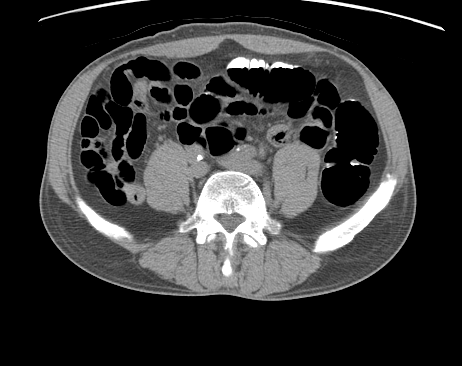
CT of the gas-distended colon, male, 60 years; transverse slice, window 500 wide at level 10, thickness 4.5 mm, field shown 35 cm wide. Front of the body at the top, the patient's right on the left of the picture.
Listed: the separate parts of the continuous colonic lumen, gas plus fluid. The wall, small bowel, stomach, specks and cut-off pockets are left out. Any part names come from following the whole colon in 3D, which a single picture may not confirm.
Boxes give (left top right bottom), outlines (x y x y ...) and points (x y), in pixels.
Patient prone (lying on the front): fluid settles along the front wall.
The slice lies about 1 cm below the iliac crests. The open lumen of the colon shows in 3 places.
1. Loop of colon, near the midline: (193 96 216 119); 1.5 cm wide; gas only.
2. Loop of colon, on the patient's left: outline (237 58 261 60 268 65 277 62 296 65 312 76 314 85 311 93 296 99 270 98 259 89 254 90 246 83 241 83 230 74 229 65); 2.7 cm wide; about 25% fluid, tagged (1040 HU), up to 11 mm deep, fluid at (229 58 299 72).
3. Loop of colon, on the patient's left: outline (349 101 362 107 371 118 377 142 373 147 375 152 370 154 370 161 365 162 355 156 347 161 356 170 358 166 365 169 367 173 358 170 356 175 361 182 366 182 366 186 354 200 340 205 327 198 322 182 324 170 341 164 325 159 328 152 340 149 337 114 340 107); 2.9 cm wide; gas-filled; some tagged residue lies along the wall.
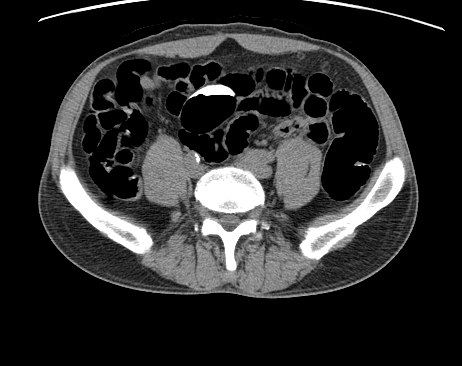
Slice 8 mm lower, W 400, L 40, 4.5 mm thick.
3 separate pieces of colon lumen.
1. Loop of colon, near the midline: (183 86 234 131); 2.9 cm wide; 20% of it is fluid, tagged (1260 HU), up to 9 mm deep, fluid at (193 86 232 97).
2. Loop of colon, on the patient's left: (269 72 283 86); 1.0 cm wide; gas only.
3. Loop of colon, on the patient's left: outline (339 93 344 93 345 97 358 97 356 101 369 109 377 131 370 160 367 162 358 158 352 162 354 168 367 166 369 170 363 182 349 194 326 189 322 178 334 141 348 134 345 129 335 130 333 117 355 100 353 97 331 108 332 99); 2.4 cm wide; no fluid.
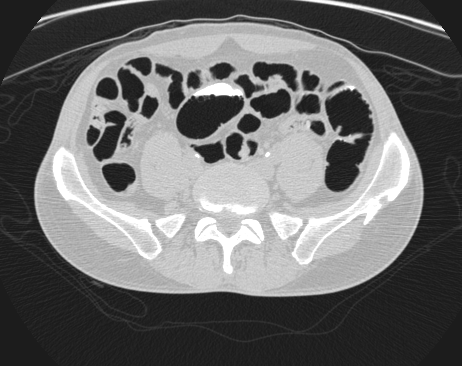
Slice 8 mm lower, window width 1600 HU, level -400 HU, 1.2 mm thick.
3 separate pieces of colon lumen.
1. Loop of colon, near the midline: outline (217 83 226 84 241 92 238 96 239 100 242 98 241 108 226 121 221 121 215 130 204 137 195 138 183 134 177 126 181 108 196 92); 3.0 cm wide; about 20% fluid, contrast-tagged, about 1260 HU, up to 11 mm deep, fluid at (194 83 241 97).
2. Loop of colon, on the patient's left: (325 90 372 135); 2.6 cm wide; no fluid.
3. Loop of colon, on the patient's left: outline (366 135 370 136 361 161 354 164 358 171 351 183 341 190 329 188 325 177 327 166 330 165 327 160 330 148 336 141 353 145 356 143 356 139 361 139); 2.1 cm wide; gas only.